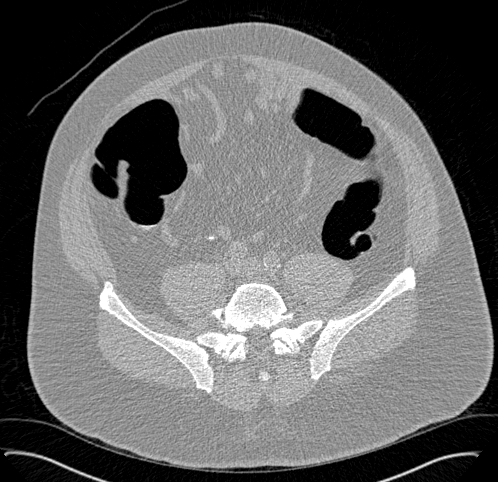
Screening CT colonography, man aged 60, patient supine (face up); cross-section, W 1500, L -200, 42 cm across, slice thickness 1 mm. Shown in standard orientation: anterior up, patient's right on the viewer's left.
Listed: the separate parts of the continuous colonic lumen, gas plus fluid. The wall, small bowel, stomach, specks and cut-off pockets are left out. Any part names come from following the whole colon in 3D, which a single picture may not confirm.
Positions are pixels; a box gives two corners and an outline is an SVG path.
Height: about 3 cm below the iliac crests. The open lumen of the colon shows in 3 places.
1. Cecum near the ascending colon, on the patient's right: outline M152 100L165 101L174 111L177 144L186 172L177 188L158 196L163 206L158 221L153 227L143 228L131 219L125 207L131 175L127 171L129 162L117 160L116 175L111 177L117 188L114 197L95 186L92 174L95 164L105 170L96 149L107 131L133 109Z; 5.0 cm wide; a little fluid, tagged bright, near 280 HU, up to 4 mm deep, fluid at x1=140 y1=224 x2=154 y2=228.
2. Sigmoid colon, on the patient's left: outline M306 89L334 100L359 116L360 125L368 128L373 137L372 146L365 155L355 158L299 127L295 121L296 110L303 101Z; 3.4 cm wide; gas-filled, no fluid.
3. Sigmoid colon near the descending colon, on the patient's left: outline M370 180L378 184V201L371 209L374 218L367 227L358 229L348 238L349 245L354 247L361 235H367L370 246L357 251L354 257L348 259L329 253L322 239L328 214L337 201H345L347 190L352 184Z; 2.7 cm wide; gas-filled, no fluid.